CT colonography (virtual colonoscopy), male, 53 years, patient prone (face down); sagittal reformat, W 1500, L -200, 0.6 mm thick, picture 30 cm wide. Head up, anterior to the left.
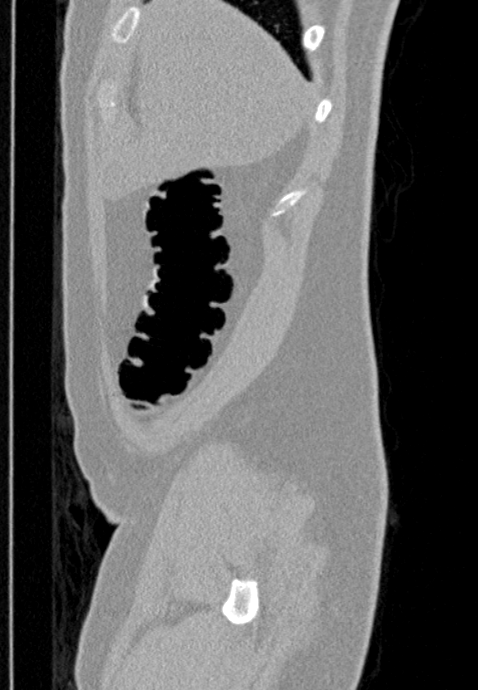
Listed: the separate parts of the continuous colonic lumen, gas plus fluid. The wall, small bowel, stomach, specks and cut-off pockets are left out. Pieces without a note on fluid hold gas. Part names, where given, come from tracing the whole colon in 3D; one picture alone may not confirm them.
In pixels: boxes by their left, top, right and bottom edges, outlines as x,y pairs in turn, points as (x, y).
The plane lies 14 cm right of the midline. Colon lumen: one piece.
1. Ascending colon near the cecum: outline (196,171,208,171,212,177,199,181,220,191,211,195,219,200,211,205,221,223,208,237,222,236,228,246,227,258,213,269,229,275,232,286,225,301,212,299,208,306,219,308,224,321,212,333,198,334,209,342,210,353,201,366,184,367,190,375,181,391,163,392,155,402,134,399,115,381,114,368,126,359,143,366,128,347,134,337,146,342,151,337,135,326,142,312,156,313,148,292,158,290,148,287,161,267,155,254,162,248,152,244,158,231,147,226,150,199,166,199,167,190,159,189,163,183); 3.8 cm wide; under 5% fluid, up to 8 mm deep, fluid at (l=148, t=271, r=160, b=288).